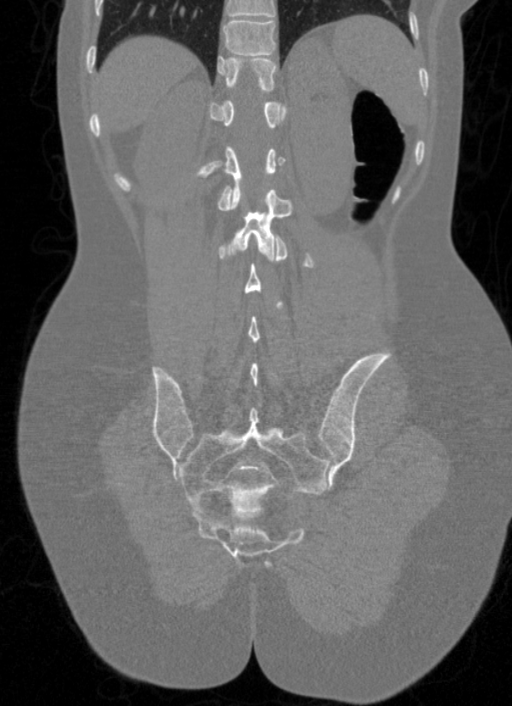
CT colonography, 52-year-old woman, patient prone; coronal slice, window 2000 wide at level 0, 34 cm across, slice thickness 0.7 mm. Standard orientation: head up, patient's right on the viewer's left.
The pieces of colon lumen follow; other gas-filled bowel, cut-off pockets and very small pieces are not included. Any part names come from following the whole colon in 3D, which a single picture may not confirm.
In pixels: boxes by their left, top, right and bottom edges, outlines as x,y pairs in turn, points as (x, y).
Colon lumen: one piece.
1. Descending colon, on the patient's left: (l=352, t=91, r=403, b=220); 3.0 cm wide; filled with gas.